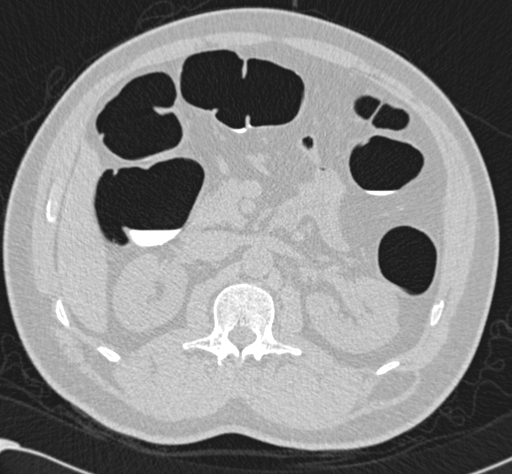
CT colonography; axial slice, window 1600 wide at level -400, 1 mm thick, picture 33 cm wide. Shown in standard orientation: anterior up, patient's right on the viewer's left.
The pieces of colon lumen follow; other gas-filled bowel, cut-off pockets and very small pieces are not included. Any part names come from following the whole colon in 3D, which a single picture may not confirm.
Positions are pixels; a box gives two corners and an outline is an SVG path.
The fluid lies against the posterior wall of the bowel, so the patient is supine (lying on the back).
The slice lies about 11 cm above the iliac crests. The open lumen of the colon shows in 7 places.
1. Right colic (hepatic) flexure running into the ascending colon, on the patient's right: x1=95 y1=158 x2=203 y2=245; 4.5 cm wide; about 10% fluid, tagged bright, near 740 HU, up to 12 mm deep, fluid at x1=130 y1=227 x2=179 y2=245.
2. Transverse colon running into the right colic (hepatic) flexure, on the patient's right: x1=96 y1=73 x2=181 y2=158; 3.7 cm wide; gas only.
3. Transverse colon, across the midline: x1=181 y1=50 x2=303 y2=127; 3.9 cm wide; gas-filled; some tagged residue lies along the wall.
4. Transverse colon, on the patient's left: x1=350 y1=136 x2=422 y2=194; 3.5 cm wide; about 5% fluid, tagged bright, near 690 HU, up to 3 mm deep, fluid at x1=367 y1=190 x2=393 y2=194.
5. Transverse colon, on the patient's left: x1=355 y1=97 x2=379 y2=118; 1.2 cm wide; no fluid.
6. Transverse colon, on the patient's left: x1=373 y1=105 x2=408 y2=129; 1.4 cm wide; gas-filled, no fluid.
7. Descending colon, on the patient's left: x1=379 y1=226 x2=435 y2=293; 3.7 cm wide; gas only.